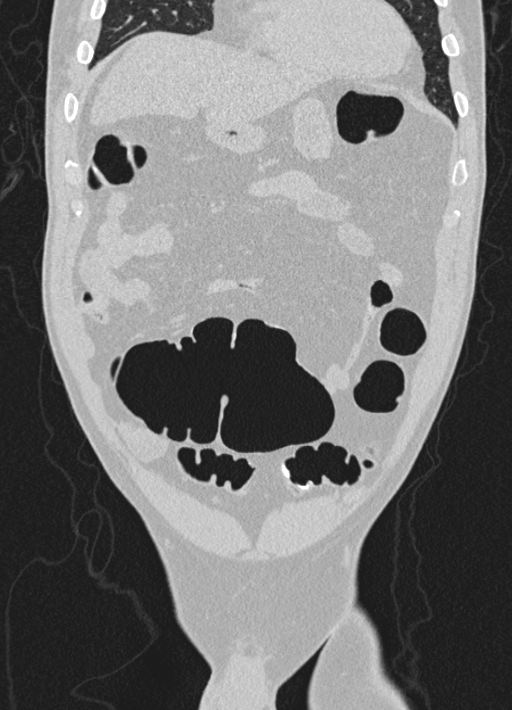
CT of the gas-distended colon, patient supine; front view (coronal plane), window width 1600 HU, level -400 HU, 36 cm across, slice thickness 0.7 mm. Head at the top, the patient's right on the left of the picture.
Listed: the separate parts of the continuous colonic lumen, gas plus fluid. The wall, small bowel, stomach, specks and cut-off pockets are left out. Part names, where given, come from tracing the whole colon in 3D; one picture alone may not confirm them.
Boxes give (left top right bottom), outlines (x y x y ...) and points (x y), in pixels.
Colon lumen: 9 pieces.
Colon, on the patient's right, at (89 168 99 188): 0.6 cm wide, filled with gas. Colon, on the patient's right, at (93 135 132 183): 2.1 cm wide, no fluid. Colon, across the midline, at (116 317 333 452): 6.2 cm wide, filled with gas. Colon, on the patient's right, at (134 146 145 166): 0.8 cm wide, gas only. Colon, on the patient's right, at outline (183 447 193 449 194 462 197 465 202 461 201 451 211 449 216 456 230 455 235 462 244 459 253 469 250 476 238 488 233 488 229 479 226 479 222 485 218 485 216 483 217 474 214 472 210 474 207 480 198 479 185 469 178 458 178 453): 1.6 cm wide, no fluid. Colon, on the patient's left, at (286 443 359 484): 2.1 cm wide, gas-filled; some tagged residue lies along the wall. Colon, on the patient's left, at (337 91 402 142): 2.7 cm wide, no fluid. Colon, on the patient's left, at (354 361 403 411): 2.9 cm wide, gas only. Colon, on the patient's left, at (381 308 425 354): 3.0 cm wide, filled with gas.